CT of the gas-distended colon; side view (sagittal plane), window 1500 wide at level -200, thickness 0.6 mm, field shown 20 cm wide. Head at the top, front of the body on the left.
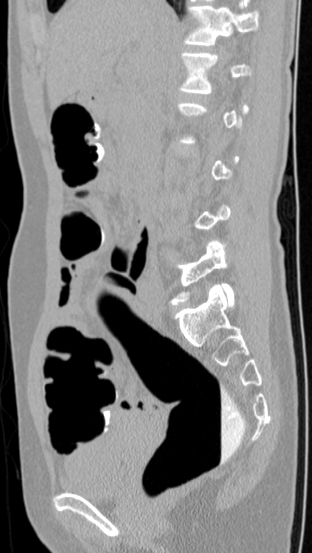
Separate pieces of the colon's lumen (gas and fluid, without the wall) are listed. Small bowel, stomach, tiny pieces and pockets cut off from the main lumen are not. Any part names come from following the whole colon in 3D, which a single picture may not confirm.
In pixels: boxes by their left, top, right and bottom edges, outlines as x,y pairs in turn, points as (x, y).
Patient supine: fluid settles along the posterior wall.
The plane lies 2 cm right of the midline. Colon lumen: 4 pieces.
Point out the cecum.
(l=44, t=326, r=114, b=453), 3.5 cm wide, a little fluid, contrast-tagged, about 670 HU, up to 7 mm deep, fluid at (l=100, t=408, r=110, b=430).
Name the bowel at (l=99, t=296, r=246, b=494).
Stretch from the rectum to the sigmoid colon, 4.6 cm wide, 10% of it is fluid, tagged (410 HU), up to 19 mm deep, fluid at (l=217, t=384, r=246, b=465).
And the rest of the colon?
Transverse colon running into the hepatic flexure, (l=51, t=104, r=103, b=186), 2.3 cm wide, about 5% fluid, tagged (860 HU), up to 6 mm deep, fluid at (l=95, t=145, r=103, b=160).
Transverse colon, (l=61, t=212, r=105, b=259), 2.3 cm wide, 5% of it is fluid, contrast-tagged, about 370 HU, up to 4 mm deep, fluid at (l=99, t=232, r=105, b=246).